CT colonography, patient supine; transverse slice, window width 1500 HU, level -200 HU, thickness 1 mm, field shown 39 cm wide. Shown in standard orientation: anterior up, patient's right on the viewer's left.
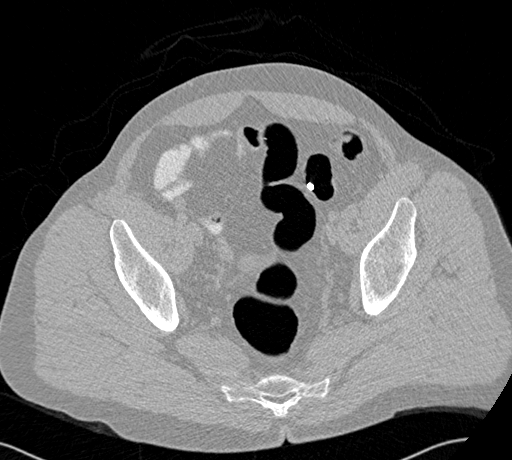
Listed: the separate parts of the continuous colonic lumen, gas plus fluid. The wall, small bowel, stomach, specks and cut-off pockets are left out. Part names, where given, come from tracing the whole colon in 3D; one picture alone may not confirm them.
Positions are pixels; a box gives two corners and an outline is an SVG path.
The slice lies about 12 cm below the top of the iliac crests. 6 separate pieces of colon lumen.
1. Rectum near the sigmoid colon, near the midline: x1=233 y1=297 x2=297 y2=354; 3.6 cm wide; no fluid.
2. Rectosigmoid region, near the midline: x1=257 y1=264 x2=295 y2=297; 2.4 cm wide; filled with gas.
3. Sigmoid colon, on the patient's left: x1=261 y1=184 x2=314 y2=249; 2.5 cm wide; filled with gas.
4. Sigmoid colon, near the midline: x1=263 y1=124 x2=297 y2=183; 2.2 cm wide; gas only.
5. Sigmoid colon, on the patient's left: x1=306 y1=154 x2=332 y2=199; 1.8 cm wide; gas-filled; some tagged residue lies along the wall.
6. Sigmoid colon, on the patient's left: outline M354 136H356L360 141L361 150L357 152L353 158L350 159L345 156V153L343 151V145L345 143L347 144Z; 1.0 cm wide; no fluid.